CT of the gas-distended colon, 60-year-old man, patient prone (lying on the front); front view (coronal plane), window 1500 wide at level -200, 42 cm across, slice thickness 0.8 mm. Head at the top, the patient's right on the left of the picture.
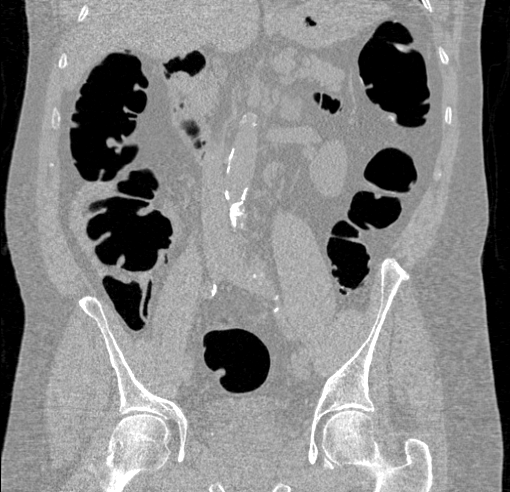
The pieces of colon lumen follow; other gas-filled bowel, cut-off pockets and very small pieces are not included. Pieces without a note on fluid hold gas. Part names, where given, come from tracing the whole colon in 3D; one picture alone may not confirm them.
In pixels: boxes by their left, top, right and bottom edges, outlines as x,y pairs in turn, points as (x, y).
The open lumen of the colon shows in 9 places.
Transverse colon running into the right colic (hepatic) flexure, on the patient's right, at (l=70, t=54, r=147, b=180): 3.8 cm wide. Cecum, on the patient's right, at (l=87, t=197, r=171, b=270): 3.6 cm wide. Upper cecum or lowest ascending colon, on the patient's right, at (l=118, t=171, r=157, b=198): 1.9 cm wide. Sigmoid colon near the rectum, near the midline, at (l=204, t=329, r=269, b=391): 3.8 cm wide. Descending colon near the sigmoid colon, on the patient's left, at (l=327, t=237, r=368, b=288): 2.5 cm wide. Descending colon, on the patient's left, at (l=332, t=221, r=357, b=236): 1.1 cm wide. Descending colon, on the patient's left, at (l=348, t=191, r=400, b=228): 2.3 cm wide. Descending colon running into the splenic flexure, on the patient's left, at (l=358, t=21, r=428, b=126): 4.4 cm wide. Descending colon, on the patient's left, at (l=364, t=148, r=416, b=191): 3.3 cm wide.